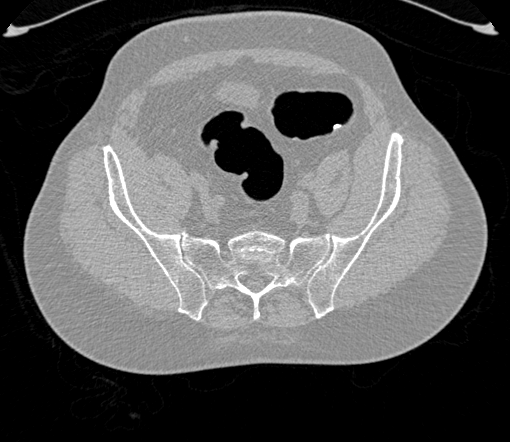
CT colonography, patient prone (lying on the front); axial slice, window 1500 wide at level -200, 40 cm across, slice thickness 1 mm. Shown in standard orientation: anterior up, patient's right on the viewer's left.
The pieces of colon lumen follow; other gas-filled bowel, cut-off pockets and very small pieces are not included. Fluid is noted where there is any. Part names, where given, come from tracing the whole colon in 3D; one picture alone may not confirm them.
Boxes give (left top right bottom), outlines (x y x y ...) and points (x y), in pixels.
Height: about 6 cm below the top of the iliac crests. 2 separate pieces of colon lumen.
1. Sigmoid colon near the rectum, near the midline: outline (223 112 240 113 239 126 259 131 281 158 281 184 270 197 256 199 250 196 242 185 248 172 244 170 238 174 224 170 215 160 219 140 211 138 208 143 203 140 206 124); 3.3 cm wide.
2. Sigmoid colon, on the patient's left: (272 92 352 138); 3.5 cm wide; gas-filled; some tagged residue lies along the wall.
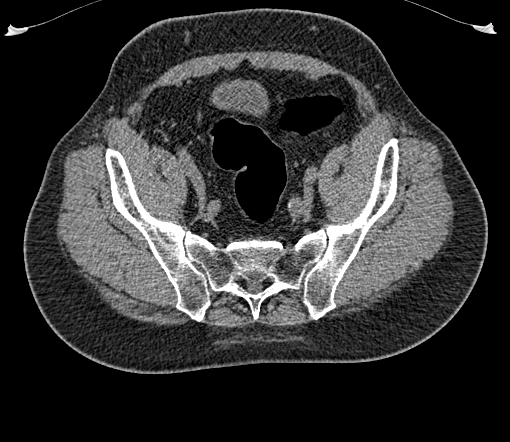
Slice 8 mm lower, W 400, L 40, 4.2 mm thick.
Colon lumen: 2 pieces.
1. Upper rectum or lowest sigmoid colon, near the midline: outline (224 121 256 128 281 151 285 180 267 215 252 214 239 199 237 179 247 172 248 164 245 162 238 168 225 167 214 156 217 127); 3.2 cm wide.
2. Sigmoid colon, on the patient's left: (293 99 337 132); 2.0 cm wide.
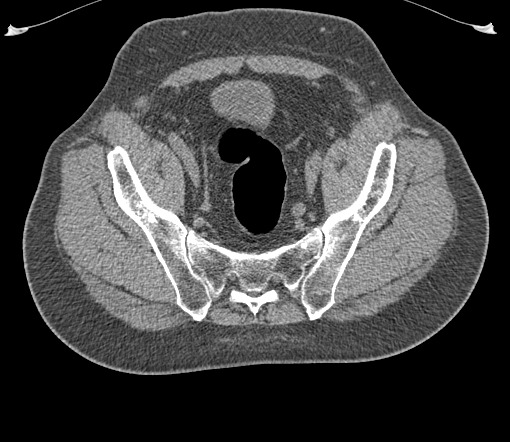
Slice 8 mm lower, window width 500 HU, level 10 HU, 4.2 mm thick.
Colon lumen: one piece.
1. Rectum near the sigmoid colon, near the midline: (221 131 284 230); 3.9 cm wide.